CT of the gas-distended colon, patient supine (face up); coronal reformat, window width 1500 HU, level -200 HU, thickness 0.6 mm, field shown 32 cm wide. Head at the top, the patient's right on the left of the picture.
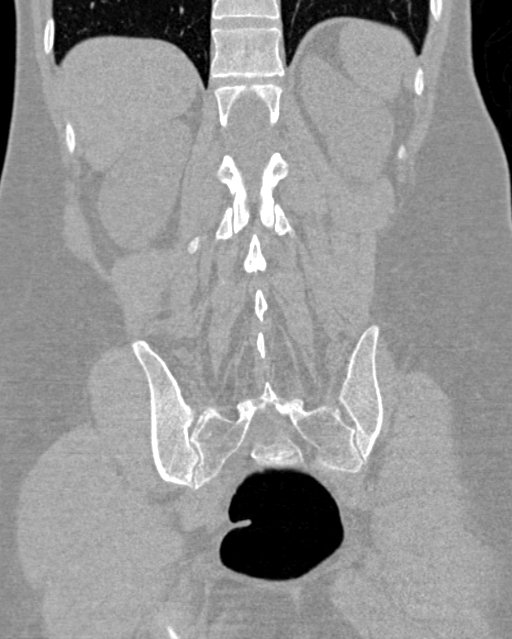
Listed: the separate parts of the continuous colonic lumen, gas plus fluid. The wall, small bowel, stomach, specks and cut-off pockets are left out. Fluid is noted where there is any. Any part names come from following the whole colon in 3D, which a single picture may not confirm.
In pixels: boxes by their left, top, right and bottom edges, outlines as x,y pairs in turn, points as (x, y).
The open lumen of the colon shows in one place.
1. Rectum near the sigmoid colon, near the midline: (l=220, t=471, r=342, b=578); 5.5 cm wide.